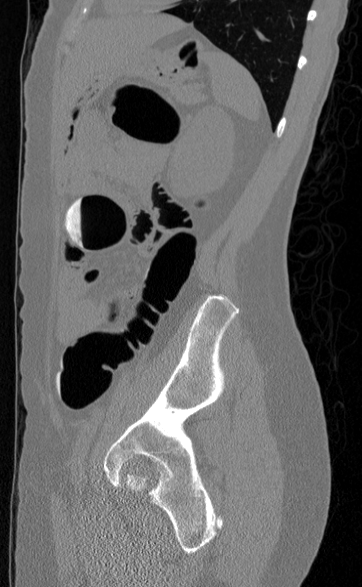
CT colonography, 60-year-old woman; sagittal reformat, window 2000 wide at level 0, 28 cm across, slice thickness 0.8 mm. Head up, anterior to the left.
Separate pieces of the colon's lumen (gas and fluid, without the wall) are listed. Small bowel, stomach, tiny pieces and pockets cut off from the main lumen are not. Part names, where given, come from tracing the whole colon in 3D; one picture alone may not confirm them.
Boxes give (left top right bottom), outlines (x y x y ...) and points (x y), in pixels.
The fluid lies against the front wall of the bowel, so the patient is prone (face down).
The plane lies 6 cm left of the midline. Colon lumen: 4 pieces.
Sigmoid colon near the descending colon at outline (141 302 158 316 153 324 141 318 152 330 148 340 142 342 136 338 136 347 126 338 132 356 114 368 105 363 100 366 111 374 108 386 86 405 69 406 58 393 56 383 67 348 89 334 129 332 129 324 140 317 137 309): 3.6 cm wide, under 5% fluid, tagged (530 HU), up to 6 mm deep, fluid at (56 368 63 394). Transverse colon at (65 196 125 249): 4.2 cm wide, 25% of it is fluid, tagged bright, near 700 HU, up to 15 mm deep, fluid at (65 198 83 245). Transverse colon at (113 85 178 142): 3.8 cm wide, gas-filled, no fluid. Descending colon near the sigmoid colon at outline (180 233 188 234 195 240 193 261 175 296 171 300 165 299 167 307 160 311 144 300 143 291 158 251): 3.0 cm wide, filled with gas.